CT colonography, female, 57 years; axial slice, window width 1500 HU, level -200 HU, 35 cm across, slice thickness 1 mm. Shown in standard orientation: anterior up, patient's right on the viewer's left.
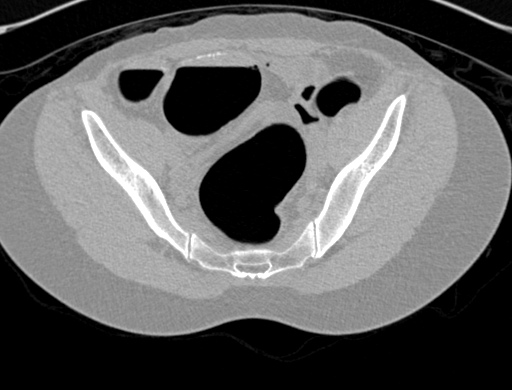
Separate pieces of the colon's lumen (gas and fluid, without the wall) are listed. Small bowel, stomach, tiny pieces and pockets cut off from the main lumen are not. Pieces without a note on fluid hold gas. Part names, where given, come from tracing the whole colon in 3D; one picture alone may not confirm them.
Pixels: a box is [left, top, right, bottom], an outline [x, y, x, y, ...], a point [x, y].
Position: prone, as the fluid layers on the anterior side.
Level: about 8 cm below the top of the iliac crests. The open lumen of the colon shows in 4 places.
1. Ascending colon, on the patient's right: [119, 59, 164, 100]; 2.3 cm wide; 25% of it is fluid, untagged (60 HU), up to 8 mm deep, fluid at [126, 59, 164, 70].
2. Cecum, on the patient's right: [164, 46, 260, 134]; 4.9 cm wide; about 20% fluid, untagged (70 HU), up to 15 mm deep, fluid at [180, 46, 255, 67].
3. Rectosigmoid region, near the midline: [200, 125, 305, 242]; 5.1 cm wide.
4. Sigmoid colon, on the patient's left: [317, 80, 359, 115]; 1.8 cm wide.